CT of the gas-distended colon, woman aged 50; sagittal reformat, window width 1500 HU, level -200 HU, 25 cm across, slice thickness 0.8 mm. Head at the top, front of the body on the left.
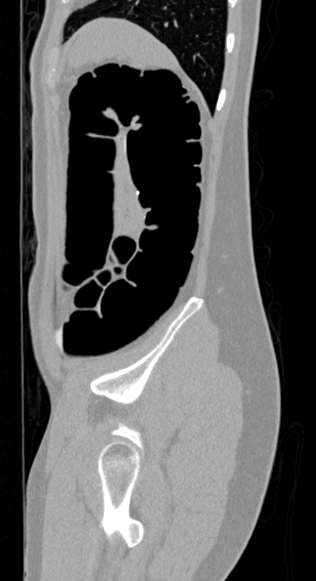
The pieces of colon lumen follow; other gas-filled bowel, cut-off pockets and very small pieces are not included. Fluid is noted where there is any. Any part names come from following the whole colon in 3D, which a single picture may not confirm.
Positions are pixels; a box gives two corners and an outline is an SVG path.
Position: prone (lying on the front), as the fluid layers on the front side.
The plane lies 9 cm left of the midline. One piece of colon lumen.
Stretch from the junction of the sigmoid and descending colon to the transverse colon at outline M108 64L138 70L140 77L145 71H170L186 90L180 95L188 96L184 101L195 103L200 134L185 141L198 142L201 150L199 163L192 165L200 174L197 231L182 285L141 334L102 354L64 349L57 354L54 331L74 312L93 310L102 319V298L112 283L137 286L127 278V267L143 251V231L159 228L145 222L152 208L139 200L127 154L128 132L143 125L140 116L124 125L108 106L100 112L117 132L85 134L114 143L112 168L106 171L113 183L111 237L101 267L76 285L63 278L70 263L65 254L70 94L81 76L95 78L94 70Z: 5.0 cm wide, under 5% fluid, tagged (220 HU), up to 9 mm deep, fluid at x1=52 y1=328 x2=63 y2=354.